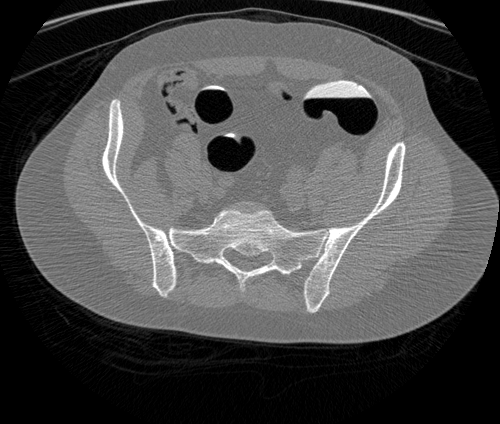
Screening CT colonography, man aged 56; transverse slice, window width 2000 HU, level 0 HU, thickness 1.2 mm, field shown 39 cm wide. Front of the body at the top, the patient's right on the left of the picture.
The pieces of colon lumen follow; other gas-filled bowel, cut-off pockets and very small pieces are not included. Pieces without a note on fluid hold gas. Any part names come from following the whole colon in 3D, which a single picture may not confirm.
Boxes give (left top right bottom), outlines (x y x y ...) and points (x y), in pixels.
Patient prone: fluid settles along the anterior wall.
Level: about 6 cm below the top of the iliac crests. Colon lumen: 3 pieces.
1. Sigmoid colon, on the patient's right: (195 85 232 123); 2.6 cm wide; 5% of it is fluid, contrast-tagged, about 1000 HU, up to 5 mm deep, fluid at (206 85 223 90).
2. Sigmoid colon, near the midline: (208 136 254 170); 2.5 cm wide; gas, with bright residue at its wall.
3. Sigmoid colon, on the patient's left: (304 80 376 134); 3.1 cm wide; about 35% fluid, tagged bright, near 740 HU, up to 16 mm deep, fluid at (305 80 371 100).